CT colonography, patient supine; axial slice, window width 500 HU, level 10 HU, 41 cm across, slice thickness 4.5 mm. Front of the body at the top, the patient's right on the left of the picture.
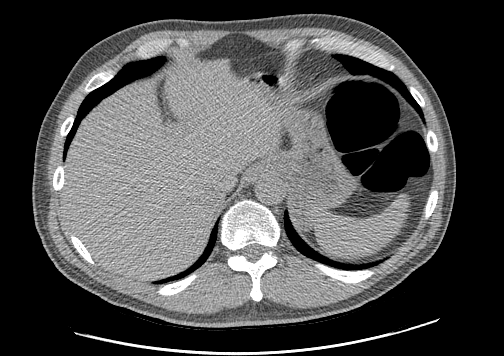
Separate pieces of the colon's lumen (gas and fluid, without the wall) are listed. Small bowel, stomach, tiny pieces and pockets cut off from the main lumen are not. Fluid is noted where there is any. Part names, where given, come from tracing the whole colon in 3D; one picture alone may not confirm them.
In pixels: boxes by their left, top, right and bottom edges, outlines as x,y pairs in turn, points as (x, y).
Height: about 18 cm above the top of the iliac crests. Colon lumen: 3 pieces.
1. Colon, on the patient's left: (l=326, t=83, r=398, b=151); 4.4 cm wide.
2. Colon, on the patient's left: outline (371,150,376,150,376,153,372,160,365,168,356,174,351,171,352,170,343,158,345,156,356,153,363,153); 1.5 cm wide.
3. Colon, on the patient's left: outline (410,133,418,135,424,144,428,156,426,170,421,174,409,174,402,186,397,189,375,190,368,187,362,177,375,165,389,145); 3.1 cm wide; gas, with bright residue at its wall.